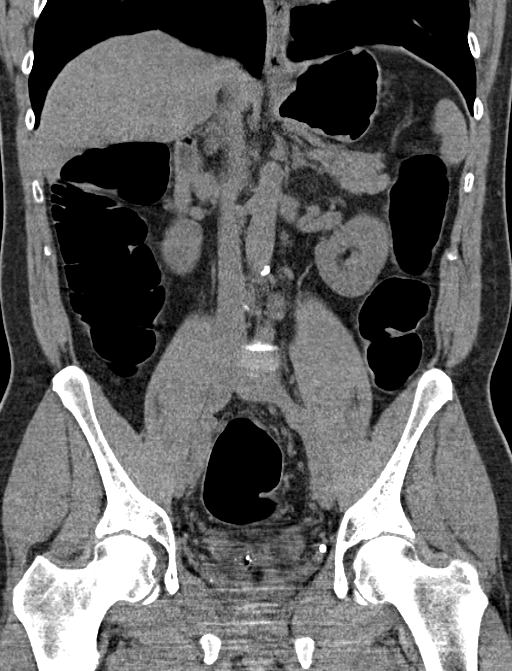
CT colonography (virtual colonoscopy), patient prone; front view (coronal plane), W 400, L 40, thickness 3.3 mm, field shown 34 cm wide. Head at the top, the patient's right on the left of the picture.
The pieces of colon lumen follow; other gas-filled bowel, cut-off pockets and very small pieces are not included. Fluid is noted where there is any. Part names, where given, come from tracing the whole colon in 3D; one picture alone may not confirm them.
Pixels: a box is [left, top, right, bottom], an outline [x, y, x, y, ...], a point [x, y].
Colon lumen: 7 pieces.
1. Ascending colon near the cecum, on the patient's right: [53, 186, 162, 325]; 4.1 cm wide.
2. Hepatic flexure, on the patient's right: outline [131, 143, 154, 143, 167, 149, 165, 185, 158, 197, 149, 203, 124, 198, 121, 187, 98, 185, 88, 177, 75, 180, 62, 176, 64, 167, 75, 158, 83, 167, 87, 164, 86, 153]; 3.4 cm wide.
3. Cecum near the ascending colon, on the patient's right: [92, 328, 154, 362]; 2.1 cm wide.
4. Rectosigmoid region, near the midline: [205, 422, 279, 522]; 4.3 cm wide.
5. Descending colon, on the patient's left: [360, 279, 427, 338]; 3.0 cm wide.
6. Sigmoid-descending junction, on the patient's left: [369, 335, 420, 387]; 2.6 cm wide.
7. Descending colon, on the patient's left: [391, 155, 446, 269]; 3.4 cm wide.